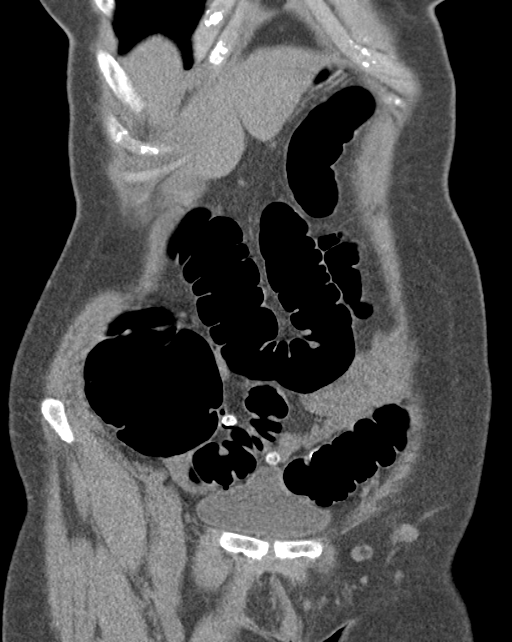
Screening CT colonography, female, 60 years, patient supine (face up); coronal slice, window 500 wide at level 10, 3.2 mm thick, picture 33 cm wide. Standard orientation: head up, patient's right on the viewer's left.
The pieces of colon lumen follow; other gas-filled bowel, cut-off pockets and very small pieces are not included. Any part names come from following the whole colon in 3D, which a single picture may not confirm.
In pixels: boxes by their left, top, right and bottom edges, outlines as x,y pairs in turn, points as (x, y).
The open lumen of the colon shows in 9 places.
| Part | Side | Place | Width | Content |
| --- | --- | --- | --- | --- |
| cecum | on the patient's right | (l=86, t=331, r=221, b=455) | 6.0 cm | gas only |
| cecum | on the patient's right | outline (150,310,162,312,166,315,166,320,161,322,155,322,152,325,140,327,133,327,128,325,122,330,114,332,112,331,118,321,123,319,125,316,132,314,140,314,141,312) | 1.0 cm | gas only |
| transverse colon | across the midline | outline (275,204,303,221,303,235,320,255,316,265,328,276,322,285,334,286,333,305,343,306,349,316,351,359,334,379,309,391,232,369,222,351,228,341,217,342,211,332,222,322,206,324,198,310,198,301,213,291,195,293,203,276,189,280,184,270,193,254,182,260,173,248,194,212,205,212,205,224,216,217,234,222,240,240,232,245,247,250,238,261,251,260,256,267,254,286,262,296,257,308,270,311,276,323,275,335,257,351,274,343,273,355,284,343,290,360,295,340,316,350,323,343,310,337,312,328,300,329,292,321,300,307,286,309,269,280,261,231,264,212) | 3.2 cm | gas only |
| sigmoid colon | near the midline | outline (226,442,236,443,253,458,254,465,243,476,239,476,236,468,232,466,228,472,230,481,224,487,223,483,215,477,207,481,195,466,194,458,198,451,211,443,216,446,215,454,218,457,227,457,231,454,231,451,225,445) | 1.5 cm | gas only |
| sigmoid colon | near the midline | (l=234, t=431, r=250, b=445) | 0.6 cm | filled with gas |
| sigmoid colon | near the midline | (l=246, t=387, r=286, b=416) | 1.6 cm | gas only |
| sigmoid colon | near the midline | (l=253, t=421, r=279, b=431) | 0.5 cm | gas only |
| sigmoid colon | on the patient's left | outline (391,406,398,407,405,417,402,445,392,443,393,457,388,464,374,459,372,474,359,481,352,477,354,487,344,497,323,505,316,497,296,492,286,484,285,471,291,463,299,460,312,470,314,453,324,446,331,447,345,433,354,433,360,421,380,427,375,413) | 2.8 cm | no fluid |
| transverse colon | on the patient's left | outline (353,89,370,97,371,108,353,127,349,138,341,142,338,154,327,166,335,192,331,210,324,215,310,214,290,184,291,141,317,107,327,105,340,92) | 3.0 cm | gas-filled, no fluid |